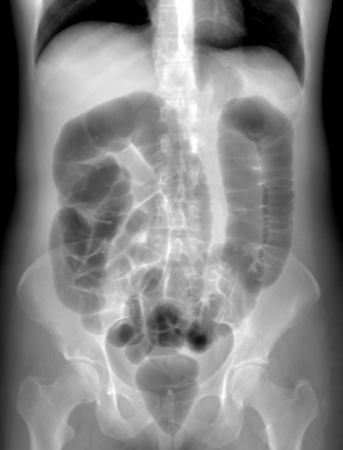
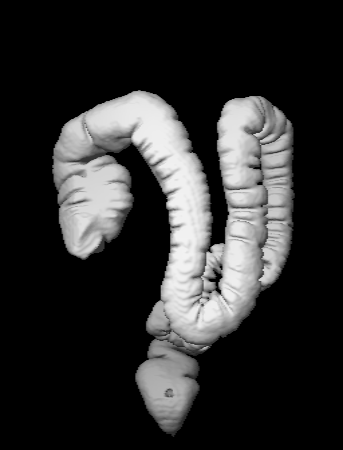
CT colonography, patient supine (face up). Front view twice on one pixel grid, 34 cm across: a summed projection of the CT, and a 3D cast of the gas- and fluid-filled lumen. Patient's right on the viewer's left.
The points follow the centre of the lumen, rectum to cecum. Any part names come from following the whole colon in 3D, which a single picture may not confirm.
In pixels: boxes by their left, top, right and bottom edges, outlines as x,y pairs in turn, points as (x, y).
Rectum: (169, 426), (158, 390), (174, 364), (167, 350).
Upper rectum or lowest sigmoid colon: (167, 350), (196, 343), (170, 327).
Sigmoid colon: (170, 327), (171, 316), (200, 338), (202, 342), (204, 306), (205, 270), (227, 255).
Junction of the sigmoid and descending colon: (227, 255), (257, 280), (276, 252), (278, 234).
Descending colon: (278, 234), (278, 196), (277, 158), (270, 130).
Left colic (splenic) flexure: (270, 130), (249, 113), (235, 138).
Transverse colon: (235, 138), (239, 178), (247, 216), (242, 252), (240, 292), (216, 321), (184, 310), (183, 272), (192, 232), (188, 194), (172, 158), (153, 124), (127, 115).
Hepatic flexure: (127, 115), (98, 129), (77, 146).
Upper cecum or lowest ascending colon: (77, 146), (82, 178), (90, 183).
Cecum: (90, 183), (96, 209).
The colon measures 134 cm along its middle. It holds 1,440 mL of gas and 40 mL of fluid. The lumen is widest in the cecum (4.5 cm). The splenic flexure is 12 cm and the hepatic flexure 10 cm above the top of the iliac crests. The transverse colon dips 9 cm below the top of the iliac crests.